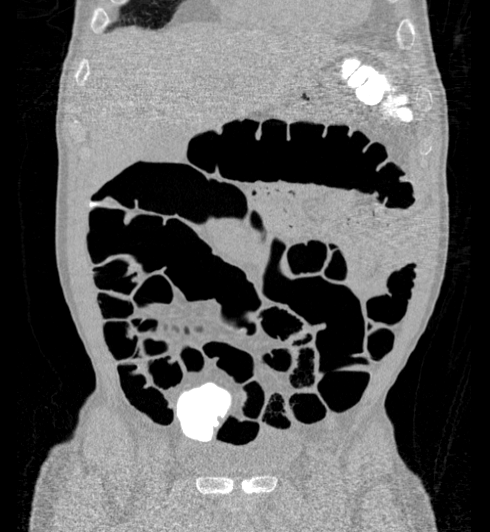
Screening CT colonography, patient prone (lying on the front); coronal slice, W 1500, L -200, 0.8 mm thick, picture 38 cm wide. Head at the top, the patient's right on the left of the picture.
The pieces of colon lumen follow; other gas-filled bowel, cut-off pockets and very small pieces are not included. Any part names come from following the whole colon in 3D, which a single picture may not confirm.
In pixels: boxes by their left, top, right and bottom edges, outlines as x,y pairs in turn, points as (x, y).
7 separate pieces of colon lumen.
1. Colonic loop, on the patient's right: outline (97,208,122,211,125,226,145,215,160,217,163,226,169,219,176,219,190,228,212,255,238,268,252,284,260,303,254,310,245,310,241,318,254,324,253,333,248,334,246,326,227,318,214,297,188,300,164,272,166,265,146,271,130,253,110,254,94,262,87,236,90,212); 3.7 cm wide; filled with gas.
2. Colonic loop, on the patient's right: outline (139,162,187,165,208,181,233,185,243,194,246,211,242,217,210,214,196,222,176,212,164,214,140,208,135,197,132,208,109,194,92,200,107,182); 3.9 cm wide; gas only.
3. Colonic loop, on the patient's right: (l=177, t=383, r=230, b=441); 3.0 cm wide; filled with fluid, tagged bright, near 850 HU.
4. Colonic loop, across the midline: outline (244,120,258,123,254,132,257,141,261,139,262,124,269,120,285,124,287,141,291,139,290,125,301,122,322,125,322,138,330,126,347,127,349,138,358,131,368,140,361,149,363,153,373,143,384,147,386,157,374,170,378,172,392,163,403,173,398,181,410,184,414,200,405,208,388,207,388,196,380,201,376,189,369,192,280,178,242,181,222,176,217,164,208,172,190,162,187,154,191,139,209,131,220,135,224,125); 4.0 cm wide; gas only.
5. Colonic loop, near the midline: (l=251, t=212, r=261, b=227); 0.7 cm wide; no fluid.
6. Colonic loop, on the patient's left: outline (274,240,284,246,276,266,284,277,294,280,319,276,347,287,358,300,363,320,361,351,349,356,363,358,366,363,353,362,332,370,366,372,368,380,359,399,345,409,332,409,318,390,325,372,320,370,316,340,318,331,327,327,326,322,311,323,287,303,272,300,264,293,264,276); 3.3 cm wide; no fluid.
7. Colonic loop, on the patient's left: outline (350,57,358,59,361,64,369,65,384,75,389,75,388,78,394,87,392,95,405,94,407,96,407,102,399,106,410,110,411,120,403,121,393,116,386,116,381,105,386,100,385,97,373,104,365,103,357,98,356,89,350,87,341,76,341,65); 2.5 cm wide; fluid-filled, almost no gas, tagged (860 HU).